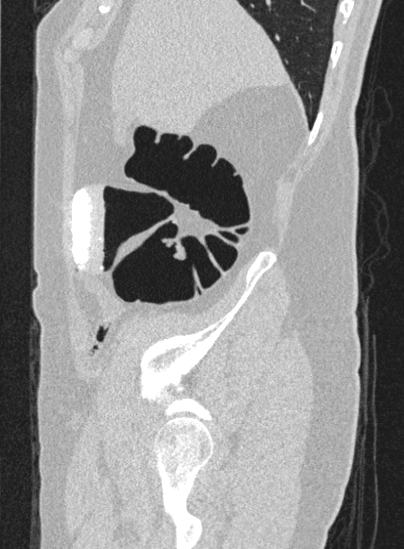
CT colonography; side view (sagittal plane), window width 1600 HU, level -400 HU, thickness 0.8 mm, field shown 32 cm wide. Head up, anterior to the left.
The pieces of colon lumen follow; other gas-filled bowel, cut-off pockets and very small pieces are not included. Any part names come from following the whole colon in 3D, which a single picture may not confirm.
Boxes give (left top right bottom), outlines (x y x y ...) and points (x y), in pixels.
Position: prone, as the fluid layers on the anterior side.
The plane lies 11 cm right of the midline. The open lumen of the colon shows in 5 places.
1. Cecum: outline (88 186 153 193 170 203 172 212 121 242 109 267 100 268 96 260 86 261 73 253 69 223 72 204 75 195); 4.8 cm wide; about 45% fluid, contrast-tagged, about 1020 HU, up to 30 mm deep, fluid at (69 186 106 268).
2. Cecum-ascending junction: outline (170 221 177 227 176 233 160 241 168 248 174 244 173 258 182 261 187 257 182 239 193 237 205 249 219 277 203 287 193 263 192 296 163 302 123 299 116 291 113 271); 4.3 cm wide; filled with gas.
3. Hepatic flexure: outline (142 126 155 132 156 144 163 134 174 134 178 140 187 136 192 144 181 158 184 161 200 145 212 146 215 158 210 166 223 159 232 166 232 175 240 177 248 219 220 225 166 190 128 176 125 165 136 151 134 135); 3.9 cm wide; filled with gas.
4. Cecum-ascending junction: outline (210 235 218 238 225 244 235 249 236 256 229 267 224 269 208 247 205 238 206 236); 1.6 cm wide; no fluid.
5. Cecum-ascending junction: (219 231 237 241); 0.5 cm wide; gas only.